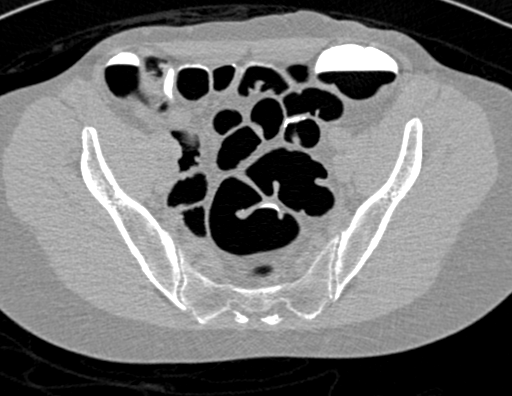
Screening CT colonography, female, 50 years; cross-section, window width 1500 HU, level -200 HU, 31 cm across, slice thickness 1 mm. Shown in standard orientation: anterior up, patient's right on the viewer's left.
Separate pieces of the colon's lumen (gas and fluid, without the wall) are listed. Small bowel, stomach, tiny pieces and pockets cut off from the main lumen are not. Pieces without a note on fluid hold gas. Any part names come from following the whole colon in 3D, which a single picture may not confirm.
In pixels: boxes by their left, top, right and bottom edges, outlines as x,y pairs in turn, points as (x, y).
Position: prone, as the fluid layers on the front side.
The slice lies about 8 cm below the iliac crests. 4 separate pieces of colon lumen.
| Part | Side | Place | Width | Content |
| --- | --- | --- | --- | --- |
| cecum | on the patient's right | (l=105, t=53, r=139, b=95) | 1.9 cm | fluid fills about 30%, contrast-tagged, about 1490 HU, up to 9 mm deep, fluid at (l=107, t=53, r=139, b=67) |
| sigmoid colon | near the midline | outline (229,178,247,185,260,197,249,206,238,208,234,212,238,219,244,220,256,210,263,209,265,204,272,204,279,220,285,214,293,218,297,225,295,236,282,246,244,254,220,247,212,236,210,210,220,185) | 2.3 cm | under 5% fluid, tagged bright, near 790 HU, up to 4 mm deep, fluid at (l=264, t=204, r=275, b=209) |
| sigmoid colon | near the midline | outline (282,148,288,152,306,154,325,170,325,177,316,176,313,179,313,183,326,188,333,199,331,206,323,213,311,215,303,208,296,210,286,205,279,198,278,180,271,181,272,193,268,195,247,174,250,166,260,158) | 2.3 cm | gas |
| sigmoid colon | on the patient's left | (l=316, t=44, r=396, b=98) | 3.0 cm | about 60% fluid, tagged bright, near 1170 HU, up to 19 mm deep, fluid at (l=316, t=44, r=396, b=74) |
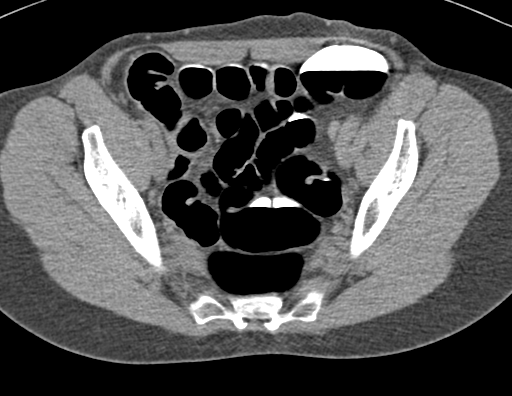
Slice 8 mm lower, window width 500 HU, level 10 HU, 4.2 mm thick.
5 separate pieces of colon lumen.
| Part | Side | Place | Width | Content |
| --- | --- | --- | --- | --- |
| sigmoid colon near the rectum | near the midline | (l=213, t=254, r=299, b=291) | 2.1 cm | gas |
| sigmoid colon | near the midline | (l=222, t=198, r=316, b=250) | 3.0 cm | 10% of it is fluid, contrast-tagged, about 950 HU, up to 7 mm deep, fluid at (l=250, t=198, r=295, b=209) |
| sigmoid colon | near the midline | (l=223, t=189, r=248, b=205) | 0.9 cm | gas |
| sigmoid colon | on the patient's left | outline (296,158,303,158,307,163,314,165,317,170,302,178,303,186,312,186,316,181,335,182,340,204,332,213,321,214,311,209,288,193,280,183,281,170,288,162) | 1.9 cm | gas |
| sigmoid colon | on the patient's left | (l=301, t=46, r=385, b=96) | 2.5 cm | fluid fills about 55%, tagged bright, near 1220 HU, up to 17 mm deep, fluid at (l=301, t=46, r=385, b=74) |
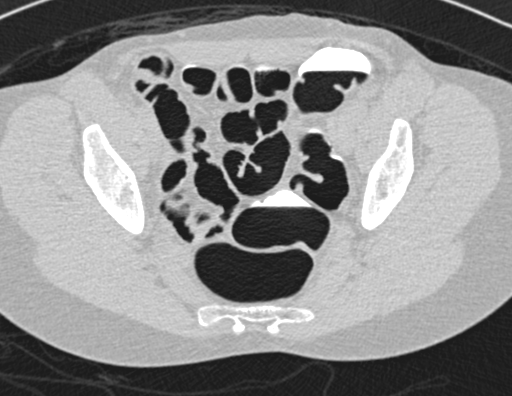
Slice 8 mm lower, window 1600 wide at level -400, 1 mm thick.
The open lumen of the colon shows in 4 places.
| Part | Side | Place | Width | Content |
| --- | --- | --- | --- | --- |
| sigmoid colon near the rectum | across the midline | (l=195, t=244, r=312, b=301) | 3.0 cm | gas |
| sigmoid colon | near the midline | (l=232, t=191, r=328, b=249) | 3.1 cm | 20% of it is fluid, tagged (1130 HU), up to 11 mm deep, fluid at (l=252, t=191, r=309, b=209) |
| sigmoid colon | on the patient's left | outline (310,129,319,130,321,139,329,148,327,155,340,162,344,170,347,191,336,208,325,208,308,197,304,193,304,184,301,180,297,180,293,188,290,185,296,175,303,175,318,184,324,180,319,172,304,167,304,162,310,156,304,153,302,144,309,135) | 1.6 cm | under 5% fluid, tagged (400 HU), up to 4 mm deep, fluid at (l=308, t=129, r=319, b=134) |
| sigmoid colon | on the patient's left | (l=294, t=48, r=369, b=111) | 2.2 cm | 45% of it is fluid, tagged (1160 HU), up to 16 mm deep, fluid at (l=301, t=48, r=369, b=74) |